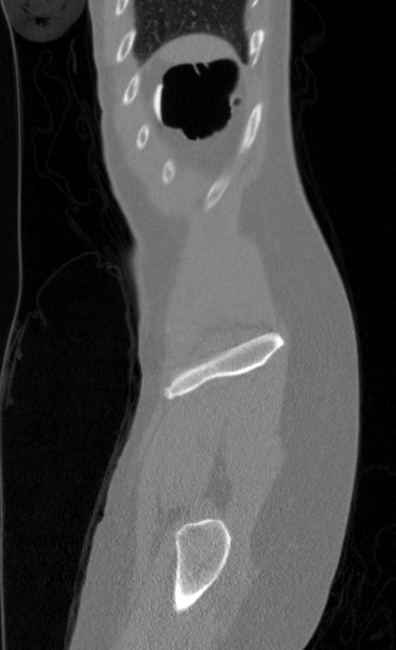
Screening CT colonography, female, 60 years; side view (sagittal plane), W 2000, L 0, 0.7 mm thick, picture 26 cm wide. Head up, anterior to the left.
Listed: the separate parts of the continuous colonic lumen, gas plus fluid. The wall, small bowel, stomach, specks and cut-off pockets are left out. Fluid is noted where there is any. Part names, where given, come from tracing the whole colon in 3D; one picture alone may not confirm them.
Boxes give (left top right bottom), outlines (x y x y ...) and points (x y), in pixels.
Position: prone (lying on the front), as the fluid layers on the anterior side.
The plane lies 12 cm left of the midline. The open lumen of the colon shows in one place.
1. Loop of colon: (154 60 236 139); 3.9 cm wide; about 5% fluid, tagged (710 HU), up to 7 mm deep, fluid at (154 83 164 120).